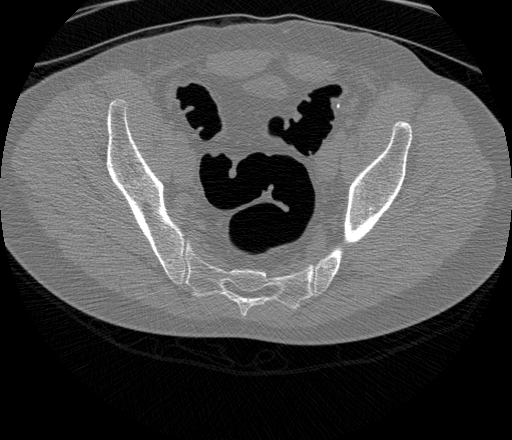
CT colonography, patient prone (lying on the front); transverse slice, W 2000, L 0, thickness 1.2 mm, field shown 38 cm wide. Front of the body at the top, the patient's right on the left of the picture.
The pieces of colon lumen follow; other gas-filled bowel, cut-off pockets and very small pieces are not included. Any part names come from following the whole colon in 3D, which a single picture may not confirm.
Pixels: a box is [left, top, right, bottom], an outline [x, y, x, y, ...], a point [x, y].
Height: about 10 cm below the top of the iliac crests. Colon lumen: 3 pieces.
| Part | Side | Place | Width | Content |
| --- | --- | --- | --- | --- |
| sigmoid colon | on the patient's right | outline [192, 83, 203, 87, 216, 106, 220, 128, 208, 139, 204, 139, 200, 135, 204, 127, 202, 125, 195, 128, 192, 127, 186, 116, 186, 114, 195, 109, 195, 106, 187, 104, 182, 108, 182, 101, 177, 98, 178, 88, 187, 87] | 1.8 cm | gas only |
| sigmoid colon near the rectum | across the midline | [200, 153, 314, 252] | 3.3 cm | gas-filled, no fluid |
| sigmoid colon | on the patient's left | outline [329, 85, 339, 86, 341, 91, 328, 98, 333, 116, 328, 121, 331, 128, 314, 152, 309, 149, 308, 155, 304, 154, 292, 143, 287, 143, 281, 136, 271, 133, 270, 120, 280, 118, 283, 123, 282, 129, 287, 130, 291, 125, 290, 119, 297, 123, 303, 117, 298, 106, 303, 101, 309, 103, 312, 100, 309, 94] | 2.3 cm | filled with gas |